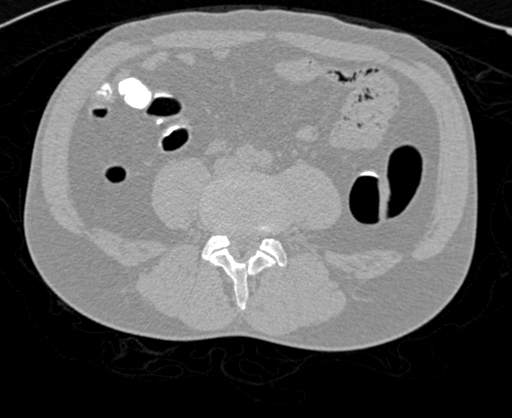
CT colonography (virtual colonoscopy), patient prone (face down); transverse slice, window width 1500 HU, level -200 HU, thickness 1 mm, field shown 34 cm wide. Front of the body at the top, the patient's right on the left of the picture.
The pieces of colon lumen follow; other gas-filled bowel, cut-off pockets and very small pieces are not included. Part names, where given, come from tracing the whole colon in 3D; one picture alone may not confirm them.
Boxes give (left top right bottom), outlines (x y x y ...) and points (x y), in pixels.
The slice lies at the top of the iliac crests. 3 separate pieces of colon lumen.
1. Cecum, on the patient's right: (148 94 179 115); 1.2 cm wide; gas, with bright residue at its wall.
2. Descending colon, on the patient's left: (350 172 378 222); 1.9 cm wide; fluid fills about 5%, tagged (780 HU), up to 5 mm deep, fluid at (360 172 377 178).
3. Descending colon, on the patient's left: (388 146 421 216); 2.2 cm wide; no fluid.